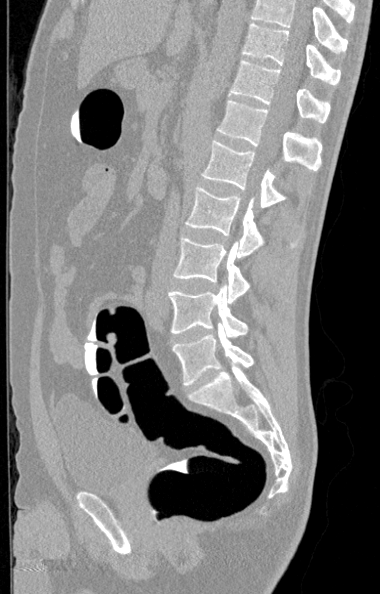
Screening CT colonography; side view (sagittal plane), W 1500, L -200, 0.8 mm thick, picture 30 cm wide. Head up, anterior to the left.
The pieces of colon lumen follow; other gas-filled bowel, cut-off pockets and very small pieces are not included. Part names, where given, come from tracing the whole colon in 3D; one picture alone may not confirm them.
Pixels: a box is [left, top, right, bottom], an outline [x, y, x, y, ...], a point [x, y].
Patient prone (face down): fluid settles along the front wall.
The plane lies in the midline. The open lumen of the colon shows in 5 places.
1. Transverse colon: [71, 89, 123, 149]; 3.6 cm wide; about 10% fluid, tagged (820 HU), up to 9 mm deep, fluid at [71, 110, 81, 140].
2. Sigmoid colon: [85, 346, 111, 373]; 2.0 cm wide; fluid fills about 50%, tagged (1120 HU), up to 11 mm deep, fluid at [85, 346, 98, 373].
3. Sigmoid colon: outline [121, 306, 134, 309, 141, 317, 148, 347, 147, 352, 124, 363, 120, 363, 116, 356, 115, 345, 118, 339, 115, 332, 111, 331, 105, 335, 106, 342, 88, 340, 93, 321, 97, 319, 98, 314, 106, 309, 112, 315]; 2.4 cm wide; 5% of it is fluid, contrast-tagged, about 1000 HU, up to 9 mm deep, fluid at [88, 320, 99, 341].
4. Sigmoid colon: [92, 377, 122, 413]; 1.7 cm wide; about 10% fluid, tagged (950 HU), up to 5 mm deep, fluid at [92, 378, 98, 394].
5. Stretch from the rectum to the sigmoid colon: outline [148, 358, 166, 382, 165, 396, 173, 396, 188, 412, 219, 422, 262, 458, 262, 489, 242, 509, 212, 520, 186, 514, 158, 518, 160, 512, 151, 504, 149, 490, 157, 474, 176, 470, 165, 466, 189, 463, 201, 456, 235, 465, 242, 462, 209, 450, 202, 443, 178, 449, 167, 444, 162, 435, 154, 439, 145, 435, 136, 421, 127, 393, 130, 383, 123, 370]; 4.8 cm wide; under 5% fluid, tagged bright, near 920 HU, up to 20 mm deep, fluid at [164, 461, 188, 471].